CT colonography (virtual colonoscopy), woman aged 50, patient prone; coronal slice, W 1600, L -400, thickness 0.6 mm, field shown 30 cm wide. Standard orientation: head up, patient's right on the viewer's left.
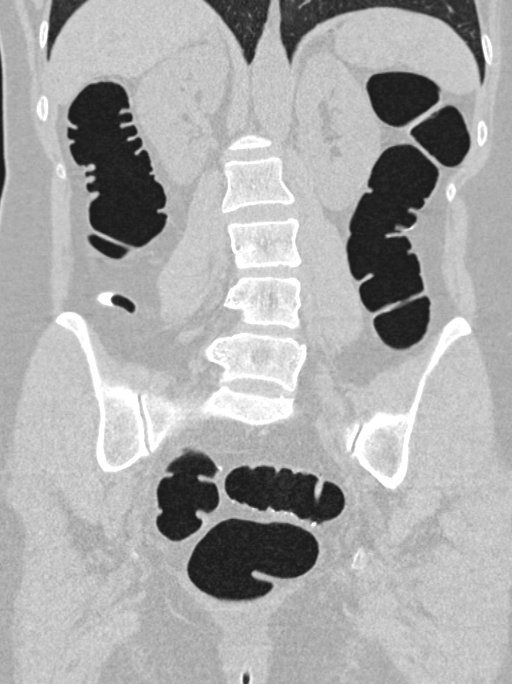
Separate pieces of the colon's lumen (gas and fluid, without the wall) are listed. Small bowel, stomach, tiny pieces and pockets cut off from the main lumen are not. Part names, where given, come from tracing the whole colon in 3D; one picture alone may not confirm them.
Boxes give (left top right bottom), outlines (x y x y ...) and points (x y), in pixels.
The open lumen of the colon shows in 10 places.
1. Hepatic flexure running into the ascending colon, on the patient's right: outline (100 82 122 87 128 107 121 107 118 114 129 113 131 119 118 126 135 128 136 133 125 140 140 139 133 155 146 152 151 168 148 174 162 188 165 198 163 207 155 210 165 214 163 226 138 246 92 226 90 206 100 193 88 189 87 184 93 183 96 176 86 173 94 171 96 165 78 163 71 151 75 139 68 137 68 128 78 129 69 119 71 105 87 86); 3.5 cm wide; gas-filled, no fluid.
2. Ascending colon, on the patient's right: (89 235 126 257); 0.8 cm wide; gas-filled, no fluid.
3. Cecum, on the patient's right: (112 295 133 312); 0.5 cm wide; gas-filled; some tagged residue lies along the wall.
4. Sigmoid colon, on the patient's right: (157 455 217 540); 2.4 cm wide; no fluid.
5. Rectum near the sigmoid colon, across the midline: (188 519 317 598); 3.5 cm wide; filled with gas.
6. Sigmoid colon, near the midline: outline (241 467 250 471 257 467 273 468 275 478 283 468 293 475 299 472 315 476 313 497 316 503 322 495 324 483 328 482 341 491 342 508 338 514 318 522 310 516 301 518 291 508 275 510 269 504 260 510 250 506 246 501 231 497 226 489 227 476); 2.2 cm wide; filled with gas.
7. Descending colon, on the patient's left: outline (406 145 431 162 437 175 428 196 422 198 421 207 406 210 413 214 414 222 408 227 396 223 393 228 398 231 385 232 384 238 404 236 410 244 406 253 413 254 418 263 422 288 370 310 363 302 360 287 374 274 367 272 357 279 351 271 347 250 352 234 350 225 363 195 373 192 369 180 376 162 389 147); 3.5 cm wide; no fluid.
8. Descending colon near the splenic flexure, on the patient's left: (367 72 437 125); 3.0 cm wide; filled with gas.
9. Descending colon near the sigmoid colon, on the patient's left: (374 298 429 347); 2.2 cm wide; gas-filled, no fluid.
10. Descending colon, on the patient's left: outline (446 106 452 106 461 116 469 142 461 160 453 166 441 163 411 133 413 128 426 120 433 119 434 115); 2.5 cm wide; gas only.